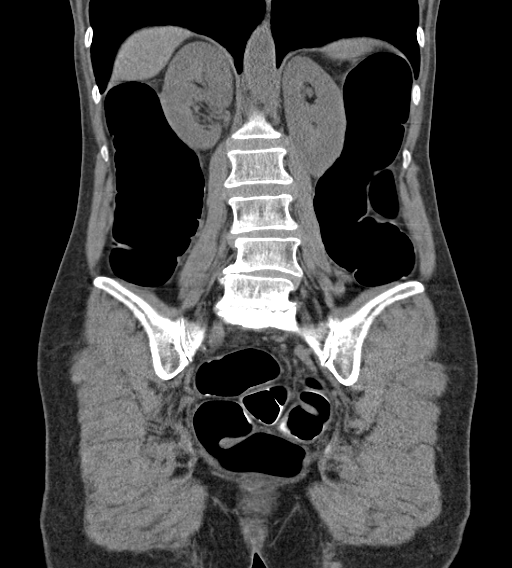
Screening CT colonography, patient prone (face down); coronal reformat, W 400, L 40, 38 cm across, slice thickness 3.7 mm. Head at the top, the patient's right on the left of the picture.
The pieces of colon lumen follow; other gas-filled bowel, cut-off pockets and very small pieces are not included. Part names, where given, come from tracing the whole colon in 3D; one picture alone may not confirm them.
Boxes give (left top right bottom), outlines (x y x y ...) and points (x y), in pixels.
The open lumen of the colon shows in 9 places.
1. Hepatic flexure running into the ascending colon, on the patient's right: (106 83 202 254); 6.1 cm wide; gas only.
2. Upper cecum or lowest ascending colon, on the patient's right: (112 249 175 285); 2.4 cm wide; gas only.
3. Rectum near the sigmoid colon, across the midline: outline (208 402 237 404 248 427 237 434 223 434 215 444 218 451 223 454 255 435 267 435 301 449 302 455 295 471 278 474 235 469 225 464 223 455 212 452 200 439 195 427 196 413); 2.6 cm wide; no fluid.
4. Sigmoid colon, near the midline: (197 350 277 395); 2.8 cm wide; gas only.
5. Sigmoid colon, near the midline: outline (272 388 280 388 283 391 284 400 281 407 278 408 275 418 269 423 268 421 264 421 252 413 244 402 244 399 263 391 269 392 272 398 275 399 276 398 271 391); 1.9 cm wide; almost all gas.
6. Sigmoid colon, on the patient's left: (289 408 320 438); 1.8 cm wide; no fluid.
7. Sigmoid colon, on the patient's left: outline (306 392 316 394 317 396 323 398 326 401 327 414 325 417 315 404 302 397 303 394); 0.8 cm wide; filled with gas.
8. Descending colon running into the left colic (splenic) flexure, on the patient's left: outline (376 54 390 54 404 61 410 78 407 113 405 120 397 123 402 134 392 159 368 171 362 186 364 212 354 221 370 219 374 227 396 227 409 241 412 261 405 273 368 285 356 277 357 266 350 270 328 252 315 197 319 181 342 157 346 145 349 121 344 87 349 74); 4.7 cm wide; filled with gas.
9. Transverse colon, on the patient's left: (371 174 395 215); 1.7 cm wide; gas-filled, no fluid.